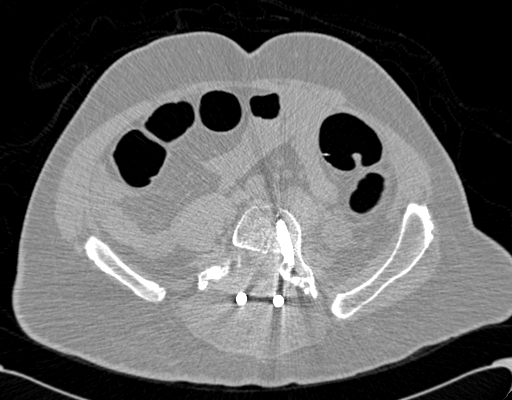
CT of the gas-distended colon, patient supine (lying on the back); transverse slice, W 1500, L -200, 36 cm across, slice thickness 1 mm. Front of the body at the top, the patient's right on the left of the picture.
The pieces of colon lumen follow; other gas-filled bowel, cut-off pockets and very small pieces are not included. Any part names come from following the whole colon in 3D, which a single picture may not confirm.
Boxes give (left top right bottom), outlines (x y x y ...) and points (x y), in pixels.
Level: about 2 cm below the iliac crests. The open lumen of the colon shows in 5 places.
1. Sigmoid colon, on the patient's right: (114 130 165 186); 3.0 cm wide; gas only.
2. Sigmoid colon, on the patient's right: (146 102 193 141); 2.4 cm wide; gas-filled, no fluid.
3. Sigmoid colon, on the patient's right: (200 91 240 130); 2.8 cm wide; filled with gas.
4. Sigmoid-descending junction, on the patient's left: (320 113 381 169); 3.0 cm wide; gas-filled, no fluid.
5. Descending colon, on the patient's left: (350 173 382 212); 1.7 cm wide; gas only.
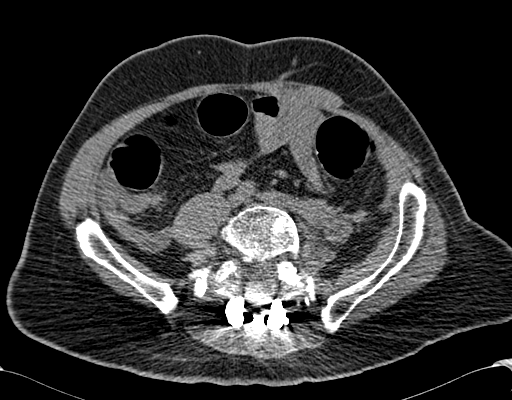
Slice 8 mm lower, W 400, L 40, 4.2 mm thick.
Colon lumen: 3 pieces.
1. Sigmoid colon, on the patient's right: (111 139 157 187); 2.5 cm wide; gas-filled, no fluid.
2. Sigmoid colon, on the patient's right: (200 95 246 134); 2.8 cm wide; gas only.
3. Sigmoid-descending junction, on the patient's left: (317 118 362 176); 3.1 cm wide; filled with gas.
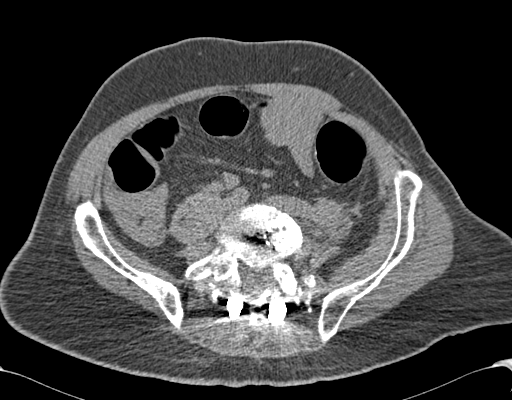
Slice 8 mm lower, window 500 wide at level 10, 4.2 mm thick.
4 separate pieces of colon lumen.
1. Sigmoid colon, on the patient's right: outline (125 140 138 152 141 160 153 173 150 182 141 189 128 190 122 187 117 182 113 169 118 163 110 164 112 154); 2.3 cm wide; gas only.
2. Sigmoid colon, on the patient's right: outline (157 120 162 120 165 122 169 126 172 134 171 141 168 144 162 144 157 141 156 142 156 145 161 153 158 158 137 141 134 136 139 131 144 132 148 125 150 126); 1.5 cm wide; gas only.
3. Sigmoid colon, on the patient's right: (201 97 247 134); 2.6 cm wide; filled with gas.
4. Sigmoid-descending junction, on the patient's left: (317 123 359 180); 2.7 cm wide; no fluid.